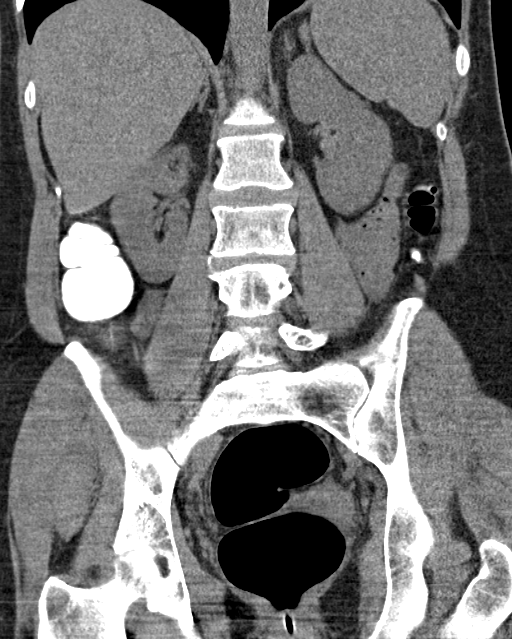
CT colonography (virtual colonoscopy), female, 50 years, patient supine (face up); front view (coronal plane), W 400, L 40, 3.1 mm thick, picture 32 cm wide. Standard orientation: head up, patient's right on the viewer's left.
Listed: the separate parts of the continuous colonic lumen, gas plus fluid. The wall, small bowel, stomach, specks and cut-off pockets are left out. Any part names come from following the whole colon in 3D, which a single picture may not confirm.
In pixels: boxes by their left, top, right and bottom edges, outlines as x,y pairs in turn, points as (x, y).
Colon lumen: 5 pieces.
Ascending colon, on the patient's right, at (l=60, t=222, r=132, b=320): 4.1 cm wide, filled with fluid, contrast-tagged, about 620 HU. Upper rectum or lowest sigmoid colon, near the midline, at (l=212, t=426, r=327, b=523): 3.9 cm wide, gas-filled, no fluid. Rectum, near the midline, at (l=220, t=515, r=343, b=605): 4.9 cm wide, gas only. Descending colon, on the patient's left, at (l=409, t=208, r=432, b=229): 1.1 cm wide, gas-filled, no fluid. Descending colon, on the patient's left, at (l=411, t=194, r=432, b=203): 0.6 cm wide, gas only.